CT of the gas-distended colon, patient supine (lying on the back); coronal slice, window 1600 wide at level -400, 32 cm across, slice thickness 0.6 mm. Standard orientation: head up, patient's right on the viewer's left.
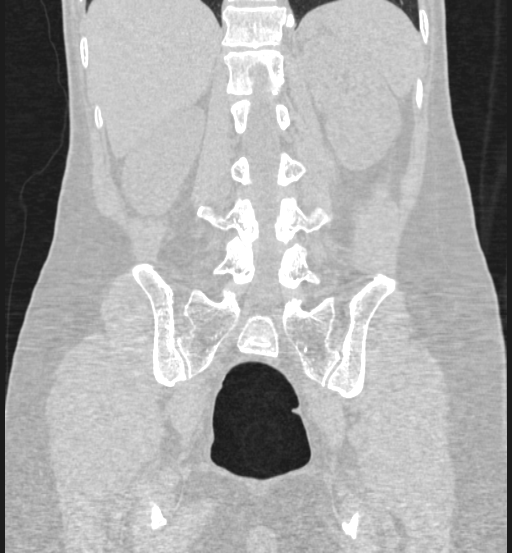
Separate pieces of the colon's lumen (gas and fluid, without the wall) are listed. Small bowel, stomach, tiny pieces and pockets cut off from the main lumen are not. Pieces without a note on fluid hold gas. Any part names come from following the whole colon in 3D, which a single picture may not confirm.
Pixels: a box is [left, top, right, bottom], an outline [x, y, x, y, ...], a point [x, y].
One piece of colon lumen.
| Part | Side | Place | Width |
| --- | --- | --- | --- |
| rectum near the sigmoid colon | near the midline | [211, 362, 309, 478] | 5.2 cm |